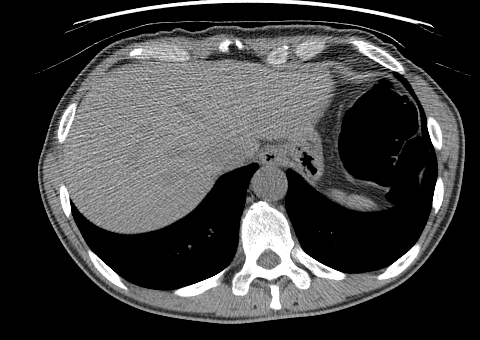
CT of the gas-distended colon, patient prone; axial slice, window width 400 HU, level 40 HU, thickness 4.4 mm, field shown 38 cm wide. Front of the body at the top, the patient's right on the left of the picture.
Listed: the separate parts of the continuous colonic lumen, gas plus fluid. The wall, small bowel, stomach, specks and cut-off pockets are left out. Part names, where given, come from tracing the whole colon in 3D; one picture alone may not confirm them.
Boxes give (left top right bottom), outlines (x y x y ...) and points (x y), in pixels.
Height: about 21 cm above the top of the iliac crests. Colon lumen: one piece.
1. Splenic flexure, on the patient's left: outline (370 92 405 97 401 104 411 104 415 110 414 132 392 140 400 142 396 152 388 155 394 169 409 141 420 139 426 147 425 160 413 176 414 189 396 202 386 196 396 183 385 184 386 178 374 180 357 175 348 168 340 152 345 117); 4.1 cm wide; gas only.
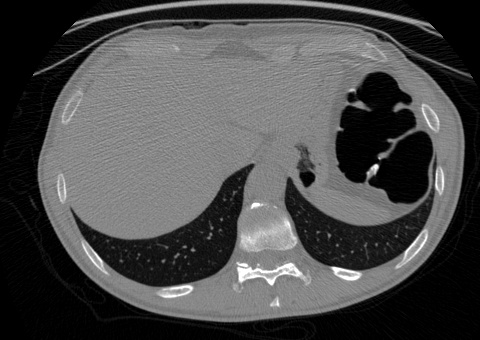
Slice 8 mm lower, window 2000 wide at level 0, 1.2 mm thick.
The open lumen of the colon shows in one place.
1. Stretch from the descending colon to the transverse colon, on the patient's left: outline (378 72 391 77 410 97 407 103 396 102 391 110 396 113 407 109 415 123 401 134 387 137 389 146 378 152 376 158 380 162 387 159 399 141 417 132 425 133 431 142 426 189 412 202 395 202 383 188 369 183 379 170 379 162 365 171 362 182 351 180 338 166 336 139 338 132 344 130 340 125 342 113 347 106 373 110 356 96 349 101 348 95 355 96 366 77); 3.6 cm wide; gas, with bright residue at its wall.
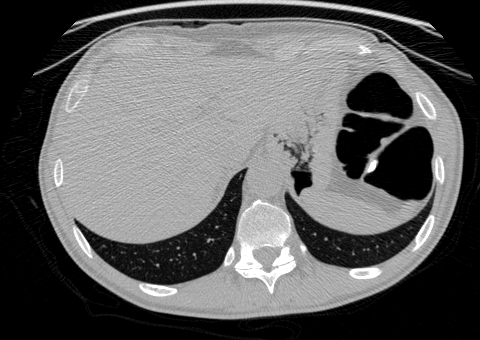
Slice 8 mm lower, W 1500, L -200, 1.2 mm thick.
3 separate pieces of colon lumen.
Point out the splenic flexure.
On the patient's left, outline (347 114 401 124 398 130 382 136 379 139 379 145 366 154 364 157 366 162 357 178 347 174 347 170 344 169 347 164 339 159 336 151 340 131 345 130 351 133 356 130 343 125), 2.4 cm wide, no fluid; descending colon running into the splenic flexure, on the patient's left, (364 127 432 199), 4.2 cm wide, gas, with bright residue at its wall.
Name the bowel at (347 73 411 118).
Transverse colon near the splenic flexure, 3.0 cm wide, gas-filled, no fluid.